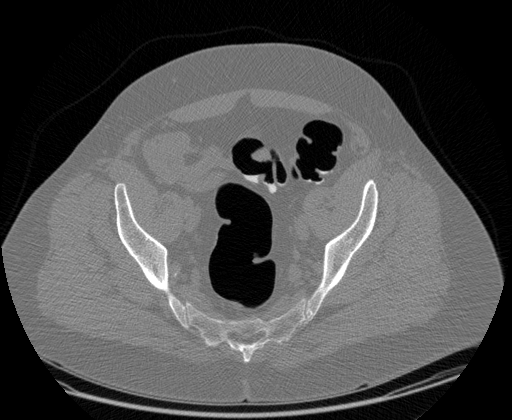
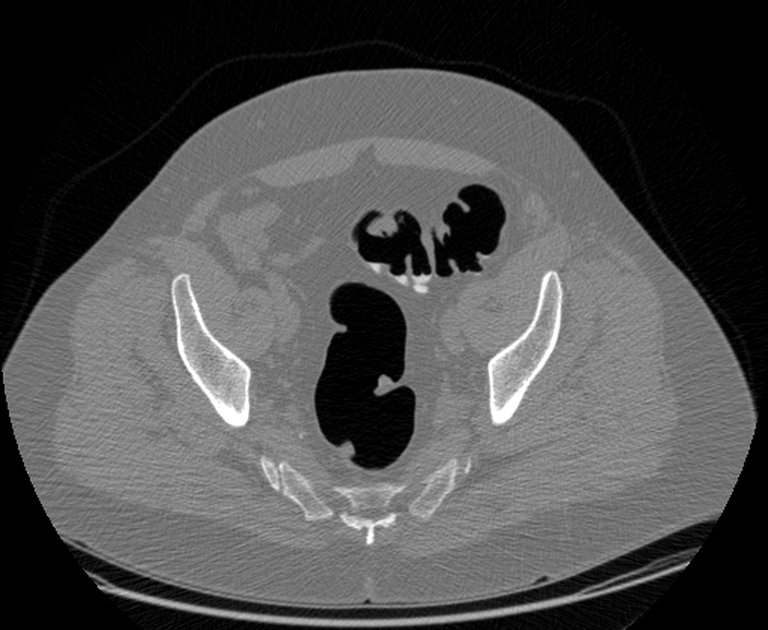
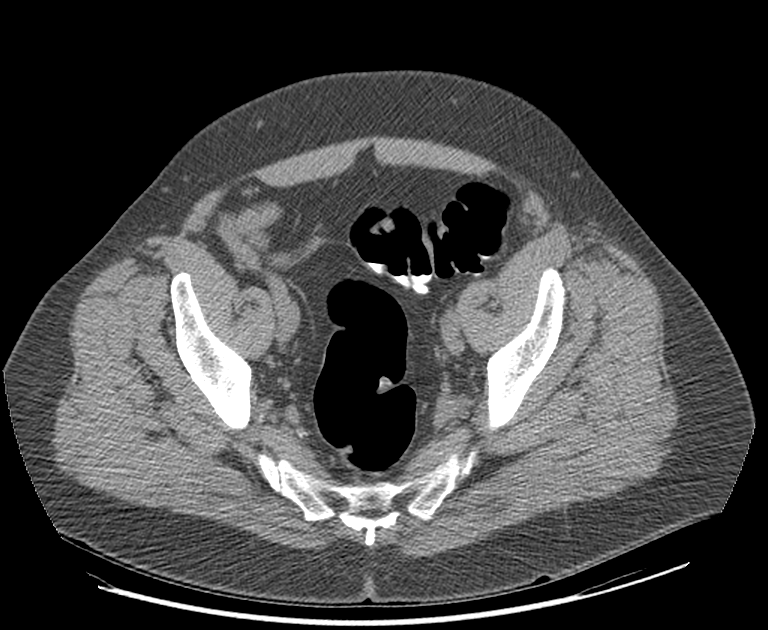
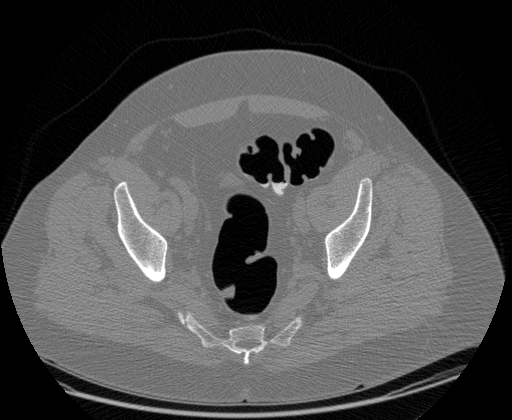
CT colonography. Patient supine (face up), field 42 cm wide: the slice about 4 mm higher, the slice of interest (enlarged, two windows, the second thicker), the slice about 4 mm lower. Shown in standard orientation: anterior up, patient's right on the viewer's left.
Level: about 11 cm below the iliac crests.
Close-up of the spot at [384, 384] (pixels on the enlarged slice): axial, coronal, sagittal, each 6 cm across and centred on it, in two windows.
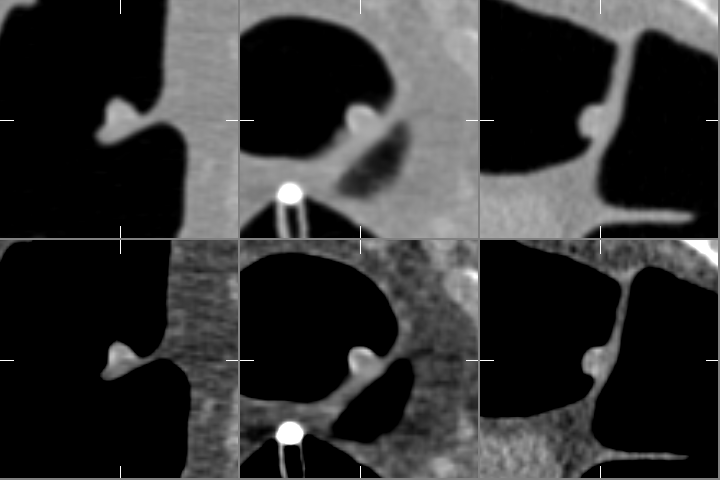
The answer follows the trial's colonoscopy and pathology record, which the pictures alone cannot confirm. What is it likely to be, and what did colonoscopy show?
A polyp; the trial's record marks one at this level. It was recorded as 8 mm, in the sigmoid colon.
Pathology: hyperplastic polyp.
Size from pathology. One or two polyps of 6 to 9 mm fall in C-RADS (2023) category C2a.